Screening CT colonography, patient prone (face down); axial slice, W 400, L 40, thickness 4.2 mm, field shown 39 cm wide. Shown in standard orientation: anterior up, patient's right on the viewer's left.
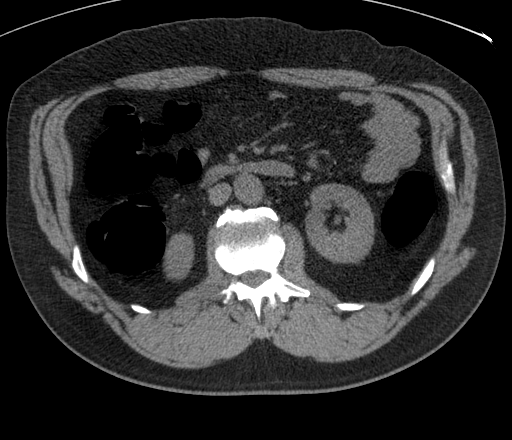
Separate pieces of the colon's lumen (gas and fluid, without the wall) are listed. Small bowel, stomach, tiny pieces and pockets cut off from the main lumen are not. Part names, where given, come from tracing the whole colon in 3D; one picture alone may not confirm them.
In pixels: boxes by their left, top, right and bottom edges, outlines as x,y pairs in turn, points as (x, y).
Level: about 9 cm above the top of the iliac crests. 4 separate pieces of colon lumen.
1. Colon, on the patient's right: (l=87, t=116, r=152, b=191); 3.6 cm wide; no fluid.
2. Colon, on the patient's right: outline (96,224,101,234,103,258,100,257,94,250,90,239,90,229,92,226); 0.9 cm wide; filled with gas.
3. Colon, on the patient's right: (l=102, t=206, r=163, b=272); 3.8 cm wide; no fluid.
4. Colon, on the patient's left: (l=384, t=173, r=434, b=243); 3.1 cm wide; gas-filled, no fluid.